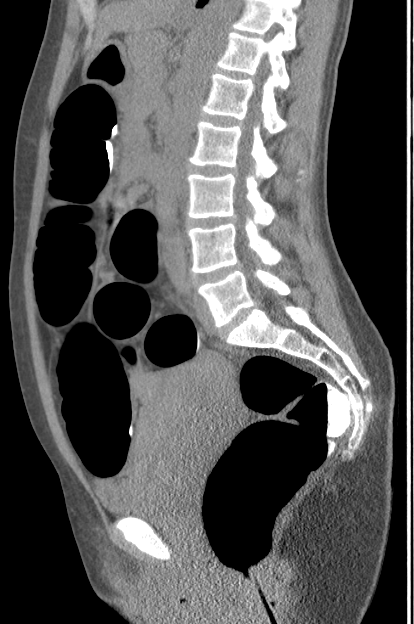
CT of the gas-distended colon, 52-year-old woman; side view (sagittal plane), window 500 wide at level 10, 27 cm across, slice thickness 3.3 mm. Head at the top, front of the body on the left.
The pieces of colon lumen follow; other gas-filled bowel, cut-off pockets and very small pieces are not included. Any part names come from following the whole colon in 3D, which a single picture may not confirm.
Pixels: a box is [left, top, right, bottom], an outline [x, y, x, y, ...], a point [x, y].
Position: supine (face up), as the fluid layers on the posterior side.
The plane lies 1 cm left of the midline. 8 separate pieces of colon lumen.
1. Transverse colon: [35, 207, 94, 323]; 3.5 cm wide; gas only.
2. Transverse colon: [51, 85, 116, 201]; 3.4 cm wide; fluid fills about 5%, contrast-tagged, about 1280 HU, up to 6 mm deep, fluid at [109, 128, 116, 136] and [104, 141, 112, 168].
3. Transverse colon: [59, 327, 129, 475]; 4.3 cm wide; filled with gas.
4. Sigmoid colon: [95, 283, 148, 337]; 3.4 cm wide; filled with gas.
5. Sigmoid colon: [111, 210, 155, 279]; 2.9 cm wide; gas only.
6. Sigmoid colon: [146, 316, 199, 365]; 3.0 cm wide; almost all gas.
7. Rectum near the sigmoid colon: outline [320, 384, 329, 384, 341, 399, 348, 401, 347, 427, 337, 436, 323, 437, 332, 440, 334, 449, 305, 473, 304, 481, 276, 511, 265, 554, 242, 569, 229, 565, 215, 550, 205, 521, 205, 494, 212, 473, 239, 435, 252, 426, 277, 422, 304, 429, 297, 417, 288, 415]; 5.1 cm wide; 10% of it is fluid, tagged bright, near 750 HU, up to 17 mm deep, fluid at [324, 384, 349, 436] and [325, 439, 335, 456].
8. Sigmoid colon: [242, 358, 314, 413]; 3.4 cm wide; no fluid.